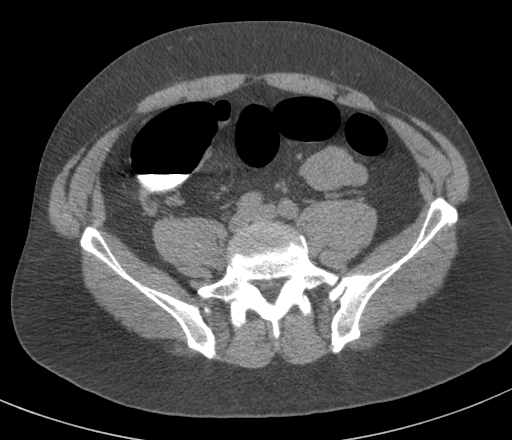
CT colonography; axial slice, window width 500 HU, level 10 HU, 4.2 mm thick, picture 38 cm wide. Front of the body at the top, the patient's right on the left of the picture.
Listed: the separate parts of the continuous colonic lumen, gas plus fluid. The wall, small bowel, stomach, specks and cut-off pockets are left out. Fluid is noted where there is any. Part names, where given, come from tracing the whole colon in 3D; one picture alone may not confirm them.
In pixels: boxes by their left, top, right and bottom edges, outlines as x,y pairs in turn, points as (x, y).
The fluid lies against the posterior wall of the bowel, so the patient is supine (face up).
Height: about 3 cm below the iliac crests. 4 separate pieces of colon lumen.
1. Cecum, on the patient's right: (l=132, t=103, r=216, b=191); 4.6 cm wide; 15% of it is fluid, tagged (550 HU), up to 16 mm deep, fluid at (l=138, t=170, r=188, b=191).
2. Sigmoid colon, near the midline: (l=237, t=107, r=277, b=164); 3.1 cm wide.
3. Sigmoid colon, on the patient's left: (l=276, t=98, r=338, b=139); 3.1 cm wide.
4. Junction of the sigmoid and descending colon, on the patient's left: (l=346, t=114, r=385, b=153); 2.5 cm wide.